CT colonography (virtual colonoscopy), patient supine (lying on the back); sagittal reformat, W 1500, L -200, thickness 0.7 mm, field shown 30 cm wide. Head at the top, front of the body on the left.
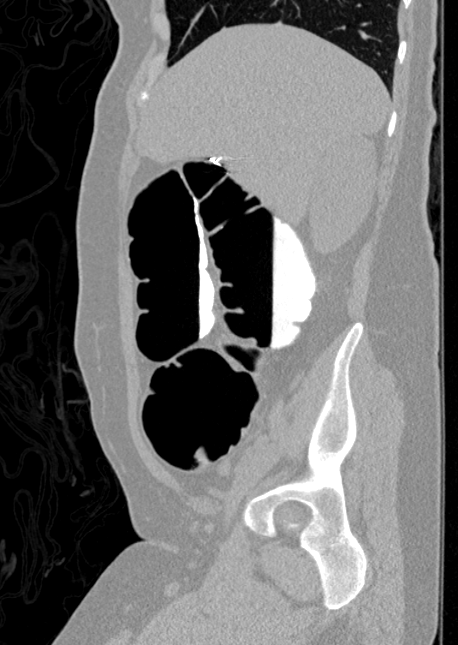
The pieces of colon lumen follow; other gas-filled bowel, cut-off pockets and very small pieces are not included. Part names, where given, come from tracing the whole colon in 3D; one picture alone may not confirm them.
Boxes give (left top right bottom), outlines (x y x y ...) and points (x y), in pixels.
The plane lies 8 cm right of the midline. Colon lumen: 3 pieces.
1. Transverse colon running into the ascending colon: (128 162 315 361); 5.3 cm wide; about 20% fluid, tagged (660 HU), up to 31 mm deep, fluid at outline (193 198 196 198 199 203 201 218 198 220 203 225 201 226 201 230 207 261 204 269 213 287 210 310 214 318 213 322 209 331 199 339 198 263 200 261 198 260 199 238 194 218) and (269 216 315 346).
2. Cecum near the ascending colon: (143 348 257 469); 5.7 cm wide; no fluid.
3. Ascending colon: (226 346 253 370); 0.8 cm wide; gas only.